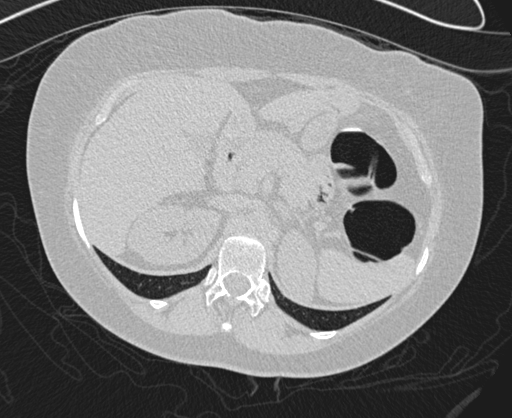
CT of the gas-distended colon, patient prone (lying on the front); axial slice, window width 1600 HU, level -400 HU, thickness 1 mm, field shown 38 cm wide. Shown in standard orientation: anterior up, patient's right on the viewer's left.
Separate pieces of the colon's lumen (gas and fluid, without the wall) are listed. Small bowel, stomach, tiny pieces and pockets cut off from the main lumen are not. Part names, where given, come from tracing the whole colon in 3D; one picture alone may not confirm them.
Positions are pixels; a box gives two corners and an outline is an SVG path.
Height: about 12 cm above the top of the iliac crests. 2 separate pieces of colon lumen.
1. Transverse colon near the left colic (splenic) flexure, on the patient's left: outline M340 133H364L381 146L394 165L393 182L385 187L377 185L376 168H373L378 160L375 157L371 158L366 174L341 173V170L349 171L355 167L343 161L332 160V144Z; 2.5 cm wide; gas, with bright residue at its wall.
2. Descending colon near the left colic (splenic) flexure, on the patient's left: x1=344 y1=201 x2=414 y2=259; 4.1 cm wide; filled with gas.
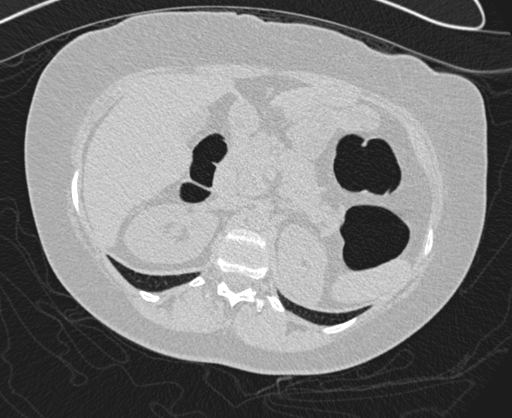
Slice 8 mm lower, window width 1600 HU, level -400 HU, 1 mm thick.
4 separate pieces of colon lumen.
1. Right colic (hepatic) flexure, on the patient's right: x1=181 y1=183 x2=209 y2=202; 1.3 cm wide; gas-filled, no fluid.
2. Right colic (hepatic) flexure, on the patient's right: outline M214 134L222 137L221 140L225 144L226 151L218 161L210 162L215 167L212 173L211 185L207 186L193 179L190 175V170L195 147L205 138Z; 1.9 cm wide; no fluid.
3. Transverse colon near the left colic (splenic) flexure, on the patient's left: x1=334 y1=135 x2=400 y2=193; 3.4 cm wide; gas-filled, no fluid.
4. Descending colon near the left colic (splenic) flexure, on the patient's left: x1=340 y1=206 x2=408 y2=269; 4.3 cm wide; filled with gas.
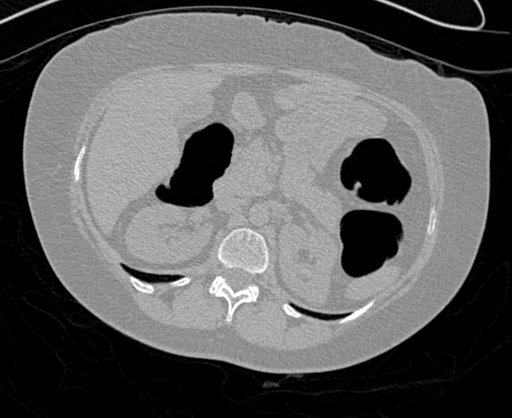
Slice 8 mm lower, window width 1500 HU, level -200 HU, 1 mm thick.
The open lumen of the colon shows in 3 places.
1. Right colic (hepatic) flexure, on the patient's right: outline M212 124L227 128L233 140L228 165L211 183L212 197L201 205L189 206L162 200L156 190L160 185L171 188L170 180L180 166L186 142L194 133Z; 3.4 cm wide; filled with gas.
2. Transverse colon, on the patient's left: x1=341 y1=139 x2=410 y2=204; 3.4 cm wide; gas only.
3. Descending colon near the left colic (splenic) flexure, on the patient's left: x1=341 y1=210 x2=401 y2=276; 3.9 cm wide; no fluid.